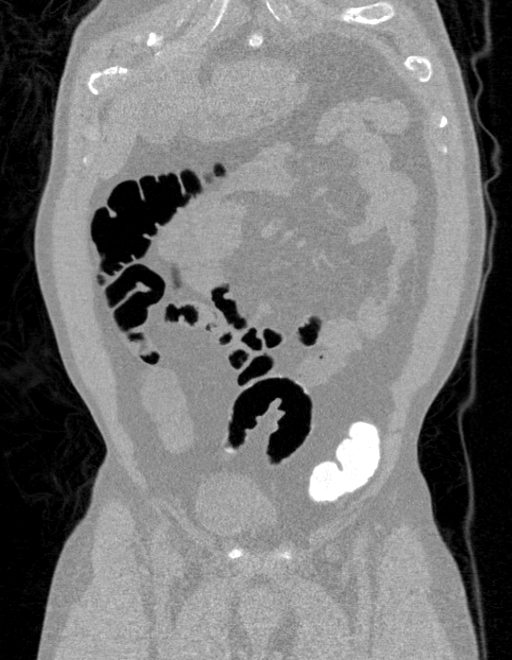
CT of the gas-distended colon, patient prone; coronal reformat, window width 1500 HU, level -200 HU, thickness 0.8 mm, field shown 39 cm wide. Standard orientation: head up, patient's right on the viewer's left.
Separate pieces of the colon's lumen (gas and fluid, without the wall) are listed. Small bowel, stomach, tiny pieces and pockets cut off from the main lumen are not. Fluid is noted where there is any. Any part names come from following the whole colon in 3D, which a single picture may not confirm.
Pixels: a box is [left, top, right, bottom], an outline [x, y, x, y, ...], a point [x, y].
4 separate pieces of colon lumen.
1. Transverse colon, on the patient's right: outline [170, 174, 176, 177, 181, 195, 187, 195, 186, 201, 175, 207, 168, 220, 153, 224, 154, 234, 142, 233, 149, 241, 142, 255, 137, 258, 131, 254, 131, 260, 118, 261, 121, 266, 112, 274, 104, 271, 105, 254, 99, 252, 92, 236, 97, 210, 105, 208, 111, 219, 116, 218, 117, 212, 109, 206, 108, 199, 118, 185, 135, 181, 144, 202, 140, 179, 150, 176, 159, 183, 160, 176]; 3.1 cm wide.
2. Transverse colon, on the patient's right: [181, 171, 198, 192]; 1.0 cm wide.
3. Sigmoid colon, near the midline: outline [269, 379, 287, 379, 298, 386, 310, 402, 307, 433, 294, 450, 278, 461, 274, 461, 268, 451, 270, 437, 279, 429, 278, 421, 286, 414, 285, 410, 279, 409, 283, 401, 281, 397, 275, 397, 264, 412, 254, 416, 253, 427, 243, 429, 238, 445, 233, 445, 229, 437, 238, 398, 258, 382]; 2.2 cm wide.
4. Sigmoid colon, on the patient's left: outline [356, 422, 369, 423, 377, 430, 379, 458, 376, 467, 362, 485, 335, 500, 313, 500, 309, 487, 314, 469, 324, 462, 340, 458, 338, 447, 349, 437, 351, 425]; 3.0 cm wide; filled with fluid, tagged (660 HU).